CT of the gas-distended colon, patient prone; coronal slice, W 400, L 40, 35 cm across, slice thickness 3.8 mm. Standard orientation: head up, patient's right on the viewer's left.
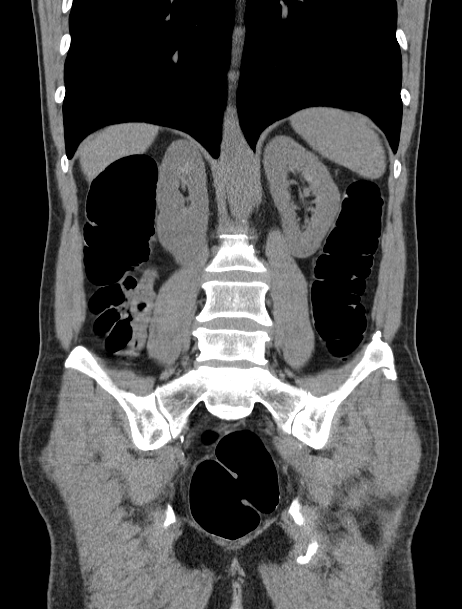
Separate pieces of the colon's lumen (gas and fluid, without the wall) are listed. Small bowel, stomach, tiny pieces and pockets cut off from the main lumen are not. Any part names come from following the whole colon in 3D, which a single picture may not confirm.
In pixels: boxes by their left, top, right and bottom edges, outlines as x,y pairs in turn, points as (x, y).
The open lumen of the colon shows in 3 places.
1. Loop of colon, on the patient's right: (l=85, t=155, r=156, b=284); 4.9 cm wide; gas-filled, no fluid.
2. Loop of colon, near the midline: (l=191, t=433, r=277, b=538); 3.8 cm wide; filled with gas.
3. Loop of colon, on the patient's left: outline (362,182,375,186,377,193,373,195,381,200,378,234,374,250,358,254,371,257,366,267,369,272,365,276,351,272,347,278,350,282,364,282,361,293,348,292,358,300,345,303,352,311,359,306,363,309,363,330,353,347,338,353,329,344,346,340,339,335,324,338,320,334,312,289,315,282,322,285,328,280,316,275,318,260,323,255,333,255,325,250,327,240,336,228,343,228,338,219,344,201,354,195,349,188); 2.9 cm wide; no fluid.